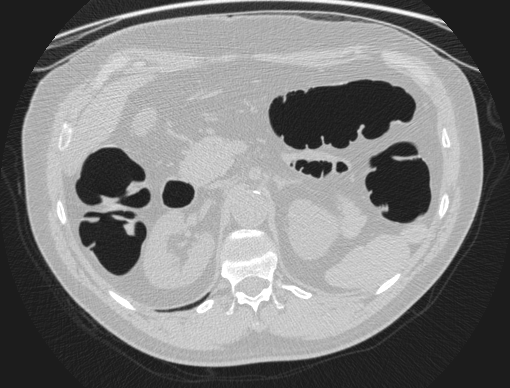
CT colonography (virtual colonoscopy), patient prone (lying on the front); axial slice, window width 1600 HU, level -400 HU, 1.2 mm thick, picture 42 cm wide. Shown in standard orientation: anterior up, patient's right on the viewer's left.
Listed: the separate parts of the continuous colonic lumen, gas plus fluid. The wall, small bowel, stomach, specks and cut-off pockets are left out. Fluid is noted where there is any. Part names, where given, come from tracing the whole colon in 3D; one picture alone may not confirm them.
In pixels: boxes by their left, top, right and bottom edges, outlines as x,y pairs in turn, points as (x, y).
Height: about 13 cm above the top of the iliac crests. Colon lumen: 4 pieces.
Hepatic flexure, on the patient's right, at outline (107,148,119,149,142,169,144,178,132,179,122,196,128,197,146,189,149,199,142,206,123,204,120,201,121,196,99,194,100,201,93,204,86,203,79,196,76,184,86,160,91,154): 3.8 cm wide. Hepatic flexure running into the ascending colon, on the patient's right, at outline (118,211,133,214,133,217,115,213,109,215,114,220,125,221,122,227,128,236,136,235,135,228,138,222,145,228,137,259,130,268,120,274,113,273,101,263,91,249,96,242,94,240,85,245,79,230,82,222,96,223,100,219,95,215,85,216,87,213,105,214): 3.2 cm wide. Transverse colon near the left colic (splenic) flexure, on the patient's left, at (l=269, t=80, r=414, b=148): 4.2 cm wide. Descending colon near the left colic (splenic) flexure, on the patient's left, at (l=366, t=143, r=430, b=222): 4.0 cm wide.